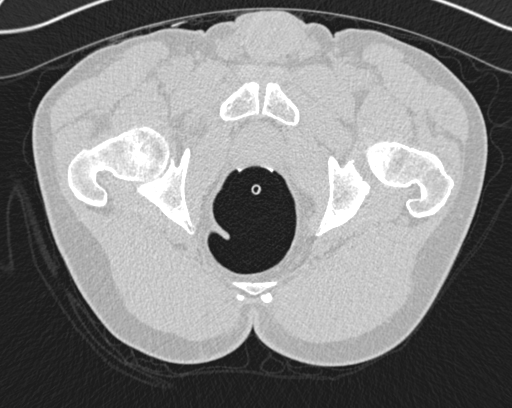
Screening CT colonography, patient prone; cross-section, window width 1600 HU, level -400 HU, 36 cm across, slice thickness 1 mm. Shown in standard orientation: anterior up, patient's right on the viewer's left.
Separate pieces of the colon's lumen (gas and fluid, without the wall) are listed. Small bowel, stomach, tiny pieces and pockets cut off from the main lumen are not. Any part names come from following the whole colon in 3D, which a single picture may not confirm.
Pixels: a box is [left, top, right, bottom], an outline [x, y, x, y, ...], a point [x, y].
Height: about 16 cm below the top of the iliac crests. One piece of colon lumen.
1. Rectum, near the midline: [208, 167, 295, 273]; 5.2 cm wide; gas-filled, no fluid.